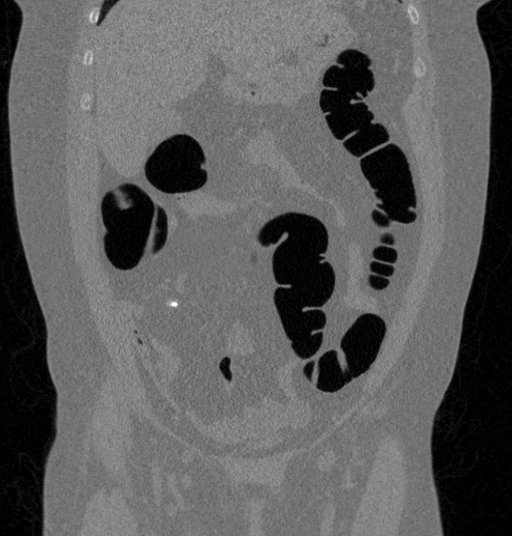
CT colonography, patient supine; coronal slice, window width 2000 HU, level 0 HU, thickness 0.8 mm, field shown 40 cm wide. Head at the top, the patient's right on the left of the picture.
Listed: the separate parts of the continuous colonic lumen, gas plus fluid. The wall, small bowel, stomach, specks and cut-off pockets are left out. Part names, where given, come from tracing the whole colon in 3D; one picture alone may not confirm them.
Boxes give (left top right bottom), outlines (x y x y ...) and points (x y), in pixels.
11 separate pieces of colon lumen.
Loop of colon, on the patient's right, at (102 185 153 269): 3.1 cm wide, gas only. Loop of colon, on the patient's right, at (146 135 205 192): 3.8 cm wide, no fluid. Loop of colon, on the patient's right, at outline (159 209 161 209 161 212 164 213 166 219 166 229 162 245 158 249 155 249 156 235 160 232 160 229 157 225): 0.7 cm wide, gas only. Loop of colon, on the patient's left, at outline (287 214 306 215 322 224 327 243 318 254 322 257 318 262 327 262 334 280 329 297 321 305 301 308 303 313 318 310 324 315 323 326 309 333 321 333 321 340 308 357 298 355 292 346 275 303 276 290 292 286 279 283 273 268 275 251 289 233 283 231 274 243 263 244 260 238 269 222): 3.5 cm wide, gas-filled, no fluid. Loop of colon, on the patient's left, at (304 363 312 377): 0.6 cm wide, filled with gas. Loop of colon, on the patient's left, at outline (365 314 377 316 384 325 383 336 374 359 364 371 352 375 348 382 345 381 336 390 320 389 320 358 333 350 341 372 348 372 347 357 341 346 342 339 357 319): 2.7 cm wide, gas only. Loop of colon, on the patient's left, at outline (349 50 366 57 373 84 370 90 365 90 365 95 356 90 357 99 351 97 348 102 366 106 372 114 369 122 381 125 387 135 386 140 359 156 354 155 344 143 360 130 353 130 341 139 336 137 326 118 331 112 323 111 320 105 323 90 338 89 324 84 327 70 332 66 343 68 345 65 339 62 339 56): 2.3 cm wide, gas only. Loop of colon, on the patient's left, at outline (390 144 401 151 407 164 414 205 406 208 415 217 408 222 389 218 386 224 380 224 373 218 374 211 386 219 389 215 378 205 382 205 383 201 376 195 378 189 371 186 370 180 364 174 361 160): 3.1 cm wide, gas only. Loop of colon, on the patient's left, at (370 276 387 288): 0.9 cm wide, gas only. Loop of colon, on the patient's left, at (371 262 392 275): 0.9 cm wide, gas-filled, no fluid. Loop of colon, on the patient's left, at (374 247 395 261): 1.0 cm wide, gas-filled, no fluid.